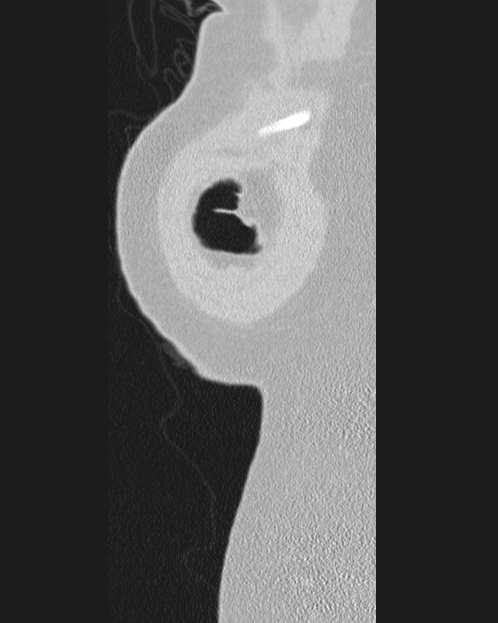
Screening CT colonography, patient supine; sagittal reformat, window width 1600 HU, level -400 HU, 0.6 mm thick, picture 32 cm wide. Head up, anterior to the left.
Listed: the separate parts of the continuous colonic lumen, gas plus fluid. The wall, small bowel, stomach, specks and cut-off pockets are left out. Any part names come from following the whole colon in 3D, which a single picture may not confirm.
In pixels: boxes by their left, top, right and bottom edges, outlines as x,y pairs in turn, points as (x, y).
The plane lies 14 cm left of the midline. The open lumen of the colon shows in one place.
1. Loop of colon: outline (229,183,237,189,232,192,237,199,236,207,227,209,217,206,212,210,234,215,244,226,252,229,252,246,255,249,252,252,251,249,247,252,233,252,212,248,204,243,205,239,195,230,195,218,201,197,214,186); 2.3 cm wide; gas-filled, no fluid.